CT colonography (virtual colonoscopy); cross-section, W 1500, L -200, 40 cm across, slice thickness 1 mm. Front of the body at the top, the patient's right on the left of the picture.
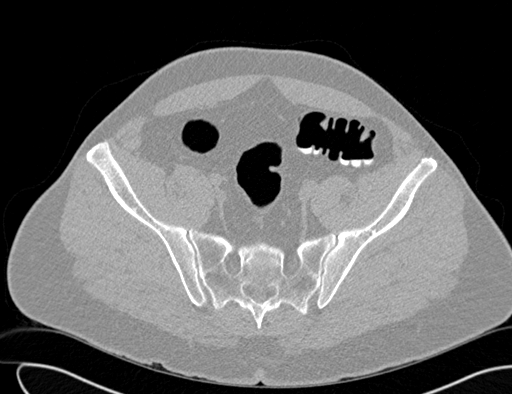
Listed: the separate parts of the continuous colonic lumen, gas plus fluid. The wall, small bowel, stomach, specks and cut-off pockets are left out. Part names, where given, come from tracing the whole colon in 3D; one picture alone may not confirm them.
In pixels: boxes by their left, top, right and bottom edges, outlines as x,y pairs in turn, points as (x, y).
Patient supine (lying on the back): fluid settles along the back wall.
The slice lies about 8 cm below the iliac crests. 3 separate pieces of colon lumen.
| Part | Side | Place | Width | Content |
| --- | --- | --- | --- | --- |
| cecum | on the patient's right | (l=183, t=120, r=217, b=152) | 2.3 cm | no fluid |
| rectosigmoid region | near the midline | (l=237, t=143, r=280, b=205) | 2.5 cm | gas only |
| sigmoid colon near the descending colon | on the patient's left | outline (313,112,324,115,318,123,324,131,327,130,331,118,332,130,335,129,338,119,346,121,345,133,349,131,350,122,357,121,359,123,356,128,359,130,363,127,358,139,360,143,369,138,370,132,373,131,374,135,370,139,371,162,357,166,343,164,339,161,343,154,342,150,338,152,336,159,331,159,328,147,323,153,321,146,316,148,312,143,306,147,299,146,297,136,300,124,307,114) | 1.9 cm | about 10% fluid, tagged bright, near 600 HU, up to 7 mm deep, fluid at (l=339, t=158, r=371, b=166) |